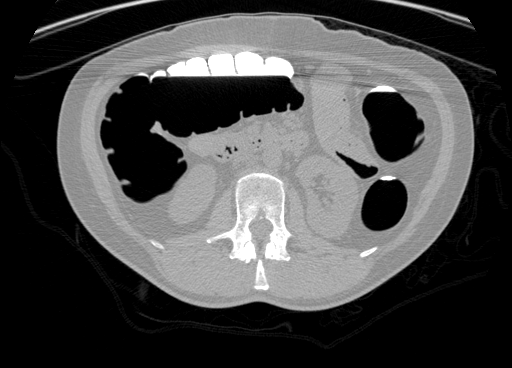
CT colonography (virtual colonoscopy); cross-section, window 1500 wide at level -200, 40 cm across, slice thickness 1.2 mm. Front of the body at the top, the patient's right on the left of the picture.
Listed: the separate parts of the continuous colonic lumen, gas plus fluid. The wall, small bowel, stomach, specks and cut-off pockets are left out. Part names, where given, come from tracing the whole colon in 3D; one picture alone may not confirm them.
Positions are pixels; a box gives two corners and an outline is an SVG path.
The fluid lies against the front wall of the bowel, so the patient is prone (lying on the front).
Level: about 9 cm above the iliac crests. The open lumen of the colon shows in 3 places.
| Part | Side | Place | Width | Content |
| --- | --- | --- | --- | --- |
| transverse colon running into the right colic (hepatic) flexure | on the patient's right | outline M243 52L285 60L291 71L289 82L303 98L301 105L291 109L287 102L285 110L272 107L269 112L248 116L241 109L239 118L227 126L218 125L199 133L192 130L186 136L171 133L156 119L149 132L181 151L176 162L184 161L185 169L168 190L147 200L127 195L123 186L131 182L118 178L108 158L115 150L104 147L101 138L102 122L112 120L106 116L111 96L121 94L120 86L141 73L147 78L182 61Z | 5.7 cm | 20% of it is fluid, contrast-tagged, about 1040 HU, up to 25 mm deep, fluid at x1=147 y1=52 x2=291 y2=83 |
| descending colon | on the patient's left | x1=362 y1=176 x2=406 y2=229 | 3.2 cm | about 5% fluid, tagged (1120 HU), up to 4 mm deep, fluid at x1=380 y1=176 x2=395 y2=180 |
| transverse colon | on the patient's left | x1=363 y1=86 x2=423 y2=161 | 3.7 cm | about 5% fluid, contrast-tagged, about 1280 HU, up to 6 mm deep, fluid at x1=370 y1=86 x2=395 y2=93 |
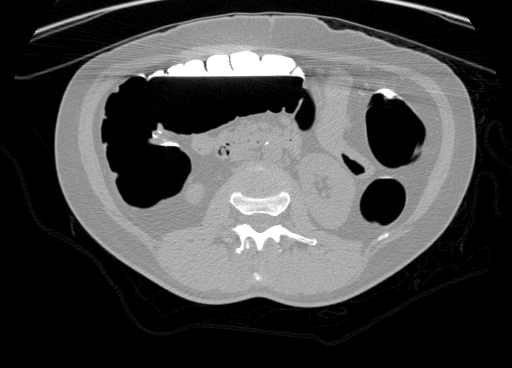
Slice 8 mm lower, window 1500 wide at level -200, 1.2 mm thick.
Colon lumen: 3 pieces.
| Part | Side | Place | Width | Content |
| --- | --- | --- | --- | --- |
| transverse colon running into the right colic (hepatic) flexure | across the midline | outline M246 51L292 60L307 79L302 88L313 104L311 124L302 129L295 118L304 100L302 96L292 112L282 106L276 112L266 109L236 115L200 132L178 133L158 121L147 142L156 146L176 143L189 159L190 170L175 194L146 207L128 203L116 183L119 175L110 166L108 143L102 139L109 96L132 77L142 74L147 81L149 75L178 64Z | 5.5 cm | 20% of it is fluid, tagged (1040 HU), up to 29 mm deep, fluid at x1=146 y1=51 x2=307 y2=87 and x1=161 y1=142 x2=177 y2=147 |
| descending colon | on the patient's left | x1=360 y1=179 x2=404 y2=224 | 3.2 cm | no fluid |
| transverse colon | on the patient's left | x1=366 y1=89 x2=424 y2=167 | 4.0 cm | 5% of it is fluid, contrast-tagged, about 1380 HU, up to 9 mm deep, fluid at x1=378 y1=89 x2=394 y2=100 |
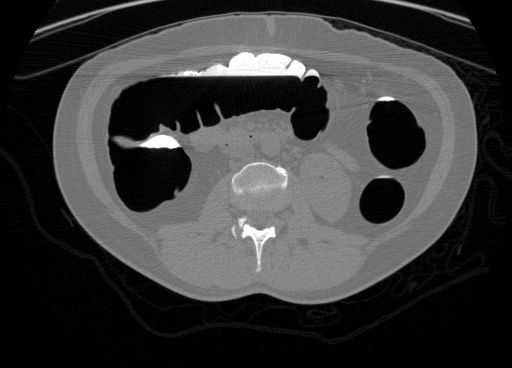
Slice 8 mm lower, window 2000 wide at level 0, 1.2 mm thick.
4 separate pieces of colon lumen.
| Part | Side | Place | Width | Content |
| --- | --- | --- | --- | --- |
| transverse colon running into the right colic (hepatic) flexure | across the midline | outline M243 52L281 54L307 70H314L316 87L325 91L324 127L304 139L295 134L291 121L295 106L288 111L261 108L224 117L214 102L219 120L204 125L196 110L199 127L187 133L176 119L175 129L160 122L157 130L142 139L121 134L110 136L112 106L125 89L157 78H176L172 74L201 70L214 62L227 63Z | 4.5 cm | fluid fills about 20%, tagged (1010 HU), up to 23 mm deep, fluid at x1=172 y1=52 x2=317 y2=81 |
| right colic (hepatic) flexure running into the ascending colon | on the patient's right | x1=109 y1=135 x2=190 y2=211 | 4.7 cm | about 10% fluid, tagged bright, near 1980 HU, up to 12 mm deep, fluid at x1=140 y1=135 x2=179 y2=149 |
| descending colon | on the patient's left | x1=360 y1=175 x2=403 y2=222 | 3.2 cm | filled with gas |
| transverse colon | on the patient's left | x1=367 y1=97 x2=424 y2=168 | 4.0 cm | a little fluid, contrast-tagged, about 1210 HU, up to 4 mm deep, fluid at x1=379 y1=97 x2=394 y2=101 |